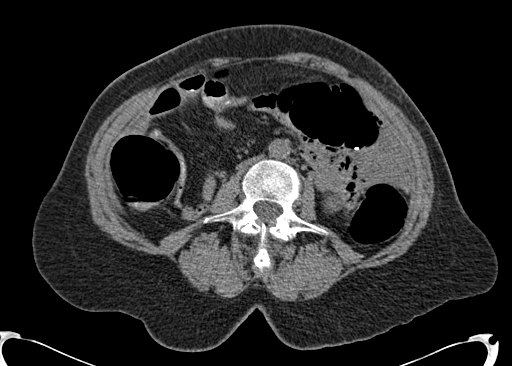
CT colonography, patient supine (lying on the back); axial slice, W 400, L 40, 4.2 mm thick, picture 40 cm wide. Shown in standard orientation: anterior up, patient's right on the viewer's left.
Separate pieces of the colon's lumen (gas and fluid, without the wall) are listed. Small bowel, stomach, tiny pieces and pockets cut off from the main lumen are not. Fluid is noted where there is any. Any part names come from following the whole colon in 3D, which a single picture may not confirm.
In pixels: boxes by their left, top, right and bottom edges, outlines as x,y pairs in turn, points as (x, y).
The slice lies about 3 cm above the top of the iliac crests. The open lumen of the colon shows in 4 places.
1. Loop of colon, on the patient's right: (l=112, t=136, r=171, b=197); 4.3 cm wide.
2. Loop of colon, near the midline: (l=281, t=91, r=292, b=108); 0.7 cm wide.
3. Loop of colon, on the patient's left: (l=290, t=85, r=375, b=146); 3.7 cm wide.
4. Loop of colon, on the patient's left: (l=353, t=186, r=404, b=241); 3.1 cm wide.